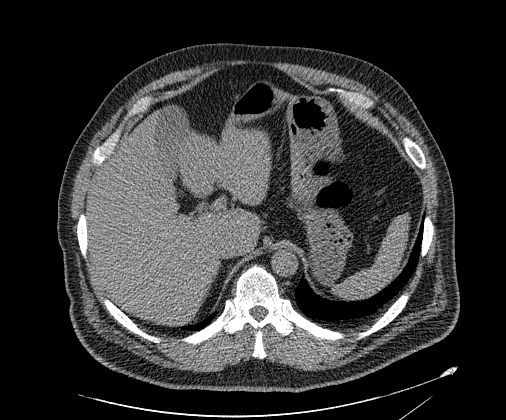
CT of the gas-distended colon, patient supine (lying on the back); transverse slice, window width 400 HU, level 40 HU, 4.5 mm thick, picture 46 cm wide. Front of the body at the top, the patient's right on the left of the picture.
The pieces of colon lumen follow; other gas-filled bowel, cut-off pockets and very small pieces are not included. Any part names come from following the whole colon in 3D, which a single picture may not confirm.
Positions are pixels; a box gives two corners and an outline is an SVG path.
The slice lies about 21 cm above the top of the iliac crests. The open lumen of the colon shows in one place.
Splenic flexure running into the transverse colon, on the patient's left, at x1=319 y1=186 x2=347 y2=204: 1.6 cm wide, no fluid.